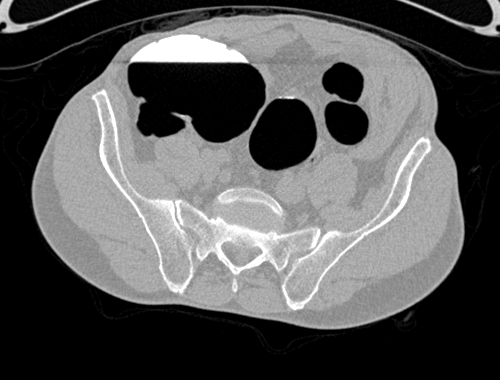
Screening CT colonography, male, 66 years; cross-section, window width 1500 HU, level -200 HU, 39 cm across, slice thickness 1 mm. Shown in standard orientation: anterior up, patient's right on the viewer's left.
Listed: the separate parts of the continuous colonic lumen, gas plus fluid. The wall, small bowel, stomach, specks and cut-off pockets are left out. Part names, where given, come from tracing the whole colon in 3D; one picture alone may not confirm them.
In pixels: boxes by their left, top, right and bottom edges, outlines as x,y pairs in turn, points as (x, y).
Position: prone (face down), as the fluid layers on the anterior side.
Level: about 6 cm below the iliac crests. Colon lumen: 2 pieces.
1. Colon, on the patient's right: (l=128, t=35, r=264, b=141); 6.2 cm wide; fluid fills about 20%, contrast-tagged, about 860 HU, up to 23 mm deep, fluid at (l=131, t=35, r=247, b=64).
2. Colon, near the midline: (l=249, t=99, r=315, b=169); 4.8 cm wide; filled with gas.
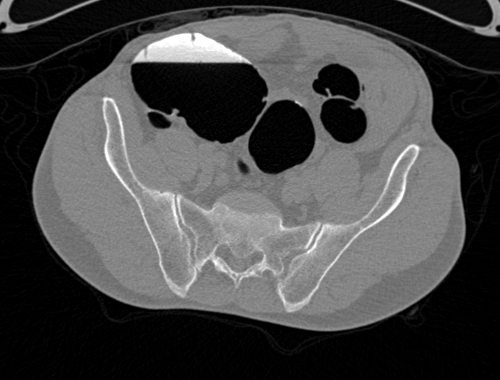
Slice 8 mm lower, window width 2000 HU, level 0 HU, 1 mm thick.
The open lumen of the colon shows in 3 places.
1. Colon, on the patient's right: (l=131, t=32, r=266, b=142); 6.6 cm wide; 25% of it is fluid, tagged bright, near 880 HU, up to 26 mm deep, fluid at (l=134, t=32, r=249, b=64).
2. Colon, on the patient's right: (l=148, t=112, r=169, b=127); 0.9 cm wide; filled with gas.
3. Colon, near the midline: (l=249, t=100, r=314, b=173); 4.6 cm wide; filled with gas.
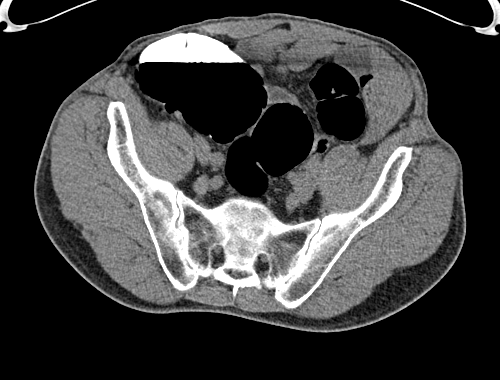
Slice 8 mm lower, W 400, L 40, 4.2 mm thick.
The open lumen of the colon shows in 2 places.
1. Colon, on the patient's right: (l=140, t=33, r=265, b=141); 6.1 cm wide; about 25% fluid, tagged bright, near 910 HU, up to 25 mm deep, fluid at (l=140, t=33, r=243, b=64).
2. Colon, near the midline: outline (276,105,289,105,304,116,311,131,309,149,301,160,279,174,272,174,254,159,252,163,262,173,264,182,258,191,246,191,228,175,230,149,243,139,250,143,258,124); 4.4 cm wide; gas-filled, no fluid.